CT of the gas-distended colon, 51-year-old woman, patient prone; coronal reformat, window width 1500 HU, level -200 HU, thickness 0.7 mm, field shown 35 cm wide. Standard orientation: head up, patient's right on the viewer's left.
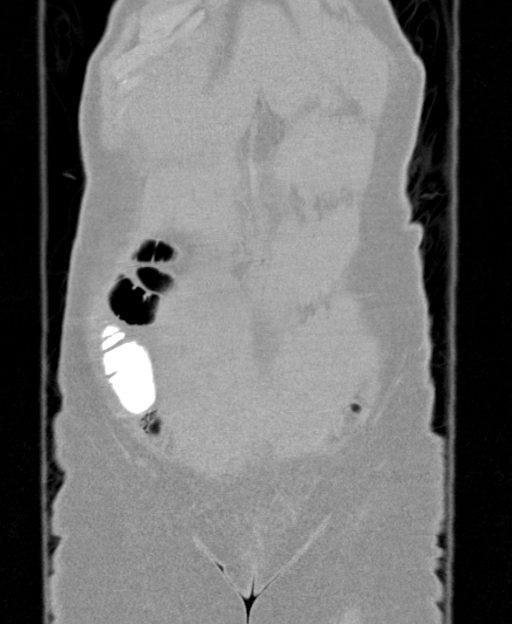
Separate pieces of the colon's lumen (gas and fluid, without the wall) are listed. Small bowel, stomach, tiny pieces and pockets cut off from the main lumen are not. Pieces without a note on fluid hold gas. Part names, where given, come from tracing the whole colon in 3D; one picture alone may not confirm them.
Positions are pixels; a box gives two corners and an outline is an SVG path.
One piece of colon lumen.
1. Cecum, on the patient's right: x1=102 y1=327 x2=155 y2=412; 3.0 cm wide; filled with fluid, tagged bright, near 720 HU.